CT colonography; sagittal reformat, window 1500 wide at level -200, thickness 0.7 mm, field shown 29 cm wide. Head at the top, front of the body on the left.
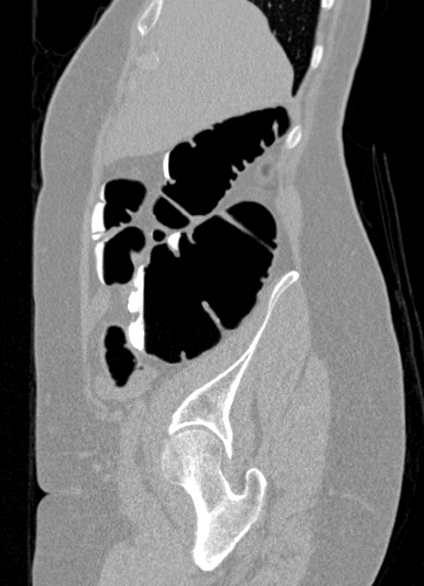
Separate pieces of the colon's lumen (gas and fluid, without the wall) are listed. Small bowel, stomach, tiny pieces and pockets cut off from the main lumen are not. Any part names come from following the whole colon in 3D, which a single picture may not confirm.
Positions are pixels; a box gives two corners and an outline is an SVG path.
The fluid lies against the front wall of the bowel, so the patient is prone (face down).
The plane lies 11 cm right of the midline. Colon lumen: 6 pieces.
Loop of colon at x1=91 y1=180 x2=144 y2=231: 2.0 cm wide, about 25% fluid, tagged (670 HU), up to 11 mm deep, fluid at x1=99 y1=185 x2=105 y2=200 and x1=91 y1=202 x2=106 y2=231. Loop of colon at x1=93 y1=227 x2=144 y2=283: 2.3 cm wide, about 20% fluid, tagged bright, near 570 HU, fluid at x1=93 y1=237 x2=110 y2=280. Loop of colon at outline M111 326H116L121 330L125 340L122 346L129 351L133 357L131 359L133 363L132 370L128 374L125 383L122 385H118L117 380L112 376L113 374L110 371L106 358L108 349L105 344V339Z: 1.6 cm wide, no fluid. Loop of colon at outline M241 202H255L265 208L275 226L271 239L275 247L257 240L272 256L267 275L259 277L262 283L252 307L235 327L226 328L209 303L202 300L201 307L218 330L219 338L196 356L188 358L181 350L177 362H168L135 348L129 341L128 328L138 316L128 309V299L138 289L131 281L141 267L149 266L153 248L164 243L179 257L180 248L169 245L167 237L185 233L186 239L195 244V228L213 216L257 240L228 211Z: 5.1 cm wide, 10% of it is fluid, contrast-tagged, about 770 HU, up to 13 mm deep, fluid at x1=167 y1=233 x2=182 y2=248 and x1=128 y1=267 x2=146 y2=351. Loop of colon at outline M160 198L166 200L170 205L183 215L188 221L187 224L181 227H170L163 224L154 213V206Z: 1.3 cm wide, filled with gas. Loop of colon at outline M278 106L286 112L287 128L279 135L275 118L271 124L273 141L266 145L260 139V155L251 162L243 158L242 170L230 165L236 176L228 180L229 187L209 212L191 214L163 191L167 182L176 183L174 178L165 177L167 152L182 143L193 149L197 145L196 135L212 131L214 125L225 120Z: 3.7 cm wide, under 5% fluid, tagged (740 HU), up to 6 mm deep, fluid at x1=163 y1=153 x2=171 y2=178.